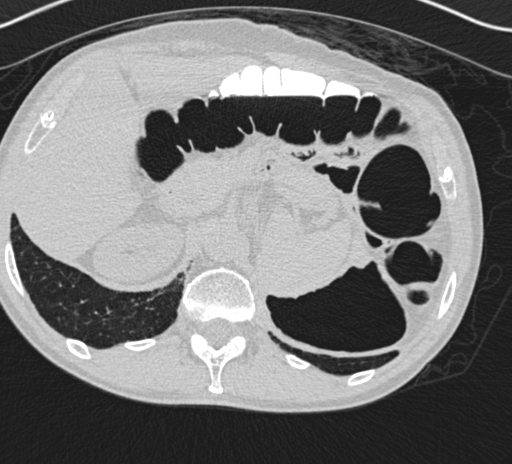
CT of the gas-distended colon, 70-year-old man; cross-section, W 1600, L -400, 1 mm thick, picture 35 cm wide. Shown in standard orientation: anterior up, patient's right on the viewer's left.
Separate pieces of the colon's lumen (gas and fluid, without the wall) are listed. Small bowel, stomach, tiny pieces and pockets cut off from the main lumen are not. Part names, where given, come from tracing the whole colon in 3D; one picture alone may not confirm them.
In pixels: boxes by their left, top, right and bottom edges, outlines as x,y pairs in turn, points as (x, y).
Position: prone (lying on the front), as the fluid layers on the anterior side.
The slice lies about 12 cm above the iliac crests. 5 separate pieces of colon lumen.
1. Transverse colon near the right colic (hepatic) flexure, across the midline: outline (252,65,308,72,373,93,380,104,371,129,360,135,349,130,332,143,314,128,314,139,301,144,280,137,280,121,273,134,257,130,249,114,252,130,237,125,243,136,233,146,204,151,188,138,189,151,175,145,181,162,164,179,152,178,138,151,147,136,147,117,164,111,177,124,187,102,197,99,207,108,211,91); 4.0 cm wide; 25% of it is fluid, contrast-tagged, about 690 HU, up to 25 mm deep, fluid at (l=209, t=65, r=374, b=100).
2. Transverse colon, on the patient's left: (l=358, t=145, r=439, b=237); 4.2 cm wide; no fluid.
3. Transverse colon, on the patient's left: outline (393,109,398,112,399,117,397,124,399,126,405,124,406,128,399,132,393,131,384,135,376,135,375,131,377,126,383,120,387,113); 1.1 cm wide; gas-filled, no fluid.
4. Descending colon, on the patient's left: (l=387, t=242, r=441, b=283); 2.5 cm wide; gas-filled, no fluid.
5. Descending colon, on the patient's left: (l=410, t=292, r=426, b=303); 0.8 cm wide; filled with gas.
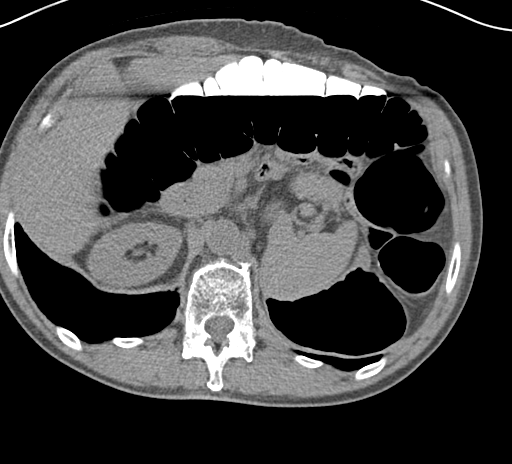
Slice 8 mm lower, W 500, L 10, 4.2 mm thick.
3 separate pieces of colon lumen.
1. Transverse colon running into the right colic (hepatic) flexure, across the midline: outline (247,57,381,89,378,115,398,99,407,105,407,116,416,114,425,136,408,144,393,141,391,148,371,154,369,137,356,153,348,134,344,152,331,155,319,149,315,131,312,149,284,148,278,143,280,124,273,142,260,141,251,118,251,135,241,131,251,140,243,151,226,156,218,151,217,158,203,160,194,144,195,158,182,148,194,164,184,178,161,189,150,175,156,198,145,198,135,187,141,200,127,208,115,205,108,194,108,161,120,158,116,149,127,126,134,121,142,126,139,110,163,99,174,116,177,90,201,85); 4.5 cm wide; fluid fills about 20%, contrast-tagged, about 660 HU, up to 31 mm deep, fluid at (l=172, t=57, r=384, b=101).
2. Transverse colon, on the patient's left: (l=355, t=153, r=442, b=232); 4.5 cm wide; filled with gas.
3. Descending colon, on the patient's left: (l=380, t=238, r=443, b=291); 3.2 cm wide; filled with gas.
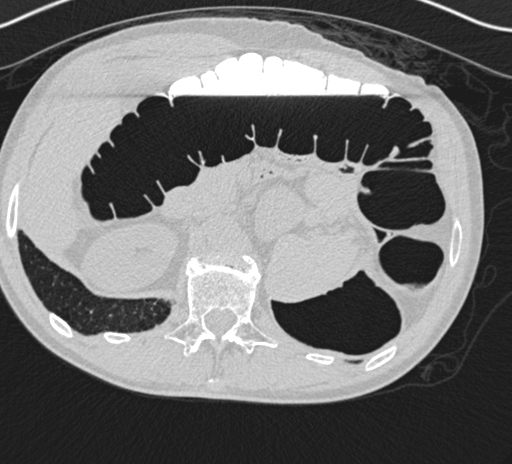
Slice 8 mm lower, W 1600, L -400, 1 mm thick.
The open lumen of the colon shows in 3 places.
1. Transverse colon running into the right colic (hepatic) flexure, across the midline: outline (248,53,381,85,382,109,390,99,402,98,430,125,430,134,406,147,428,141,431,148,425,156,395,157,400,149,394,144,387,156,365,164,369,144,353,161,346,138,343,158,328,161,317,154,316,133,311,152,289,153,278,146,281,127,275,143,266,146,256,142,251,123,252,135,244,134,253,143,249,152,227,161,221,154,211,166,201,150,199,163,187,153,199,169,194,179,166,191,156,179,160,204,143,193,151,207,144,213,118,217,110,201,111,218,93,216,82,174,86,167,95,173,91,160,101,158,102,144,115,146,111,133,123,118,130,113,138,118,141,102,167,94,177,80); 5.4 cm wide; fluid fills about 20%, tagged (660 HU), up to 33 mm deep, fluid at (l=161, t=53, r=386, b=100).
2. Transverse colon, on the patient's left: (l=358, t=160, r=444, b=228); 3.9 cm wide; gas-filled, no fluid.
3. Descending colon, on the patient's left: (l=380, t=236, r=442, b=283); 3.0 cm wide; no fluid.